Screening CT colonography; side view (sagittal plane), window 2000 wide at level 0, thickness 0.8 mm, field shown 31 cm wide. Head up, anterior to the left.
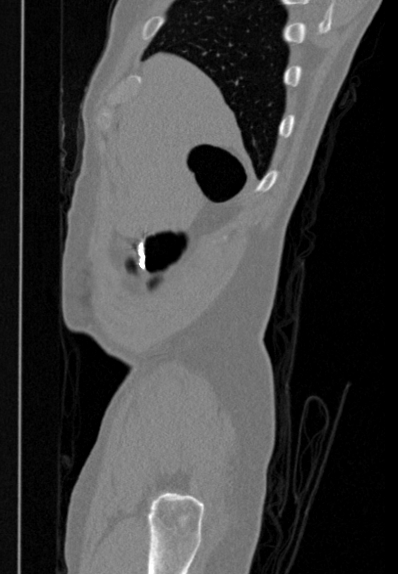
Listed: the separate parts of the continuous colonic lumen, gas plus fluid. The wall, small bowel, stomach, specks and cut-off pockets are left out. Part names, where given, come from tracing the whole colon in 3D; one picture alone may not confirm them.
In pixels: boxes by their left, top, right and bottom edges, outlines as x,y pairs in turn, points as (x, y).
Patient prone (face down): fluid settles along the anterior wall.
The plane lies 14 cm right of the midline. 2 separate pieces of colon lumen.
1. Upper cecum or lowest ascending colon: (l=138, t=232, r=185, b=271); 2.5 cm wide; 15% of it is fluid, tagged bright, near 1560 HU, up to 7 mm deep, fluid at (l=138, t=244, r=146, b=268).
2. Hepatic flexure: (l=188, t=145, r=245, b=202); 3.5 cm wide; filled with gas.